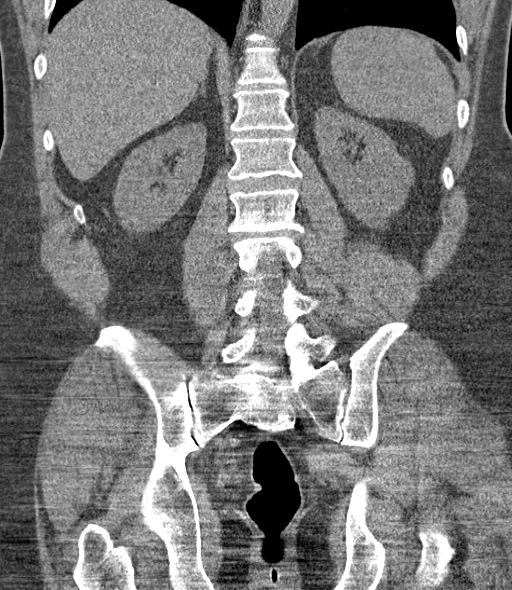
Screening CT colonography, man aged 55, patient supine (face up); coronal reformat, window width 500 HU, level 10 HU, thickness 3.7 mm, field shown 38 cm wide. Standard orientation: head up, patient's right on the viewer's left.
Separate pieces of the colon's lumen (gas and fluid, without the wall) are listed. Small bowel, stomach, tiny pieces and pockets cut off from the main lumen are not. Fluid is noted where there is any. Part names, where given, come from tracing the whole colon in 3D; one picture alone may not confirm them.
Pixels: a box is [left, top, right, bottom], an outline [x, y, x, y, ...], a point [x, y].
One piece of colon lumen.
| Part | Side | Place | Width |
| --- | --- | --- | --- |
| rectum | near the midline | outline [270, 443, 276, 445, 286, 461, 299, 496, 297, 507, 277, 534, 267, 534, 247, 508, 250, 500, 263, 489, 263, 484, 254, 476, 255, 454, 262, 445] | 3.0 cm |